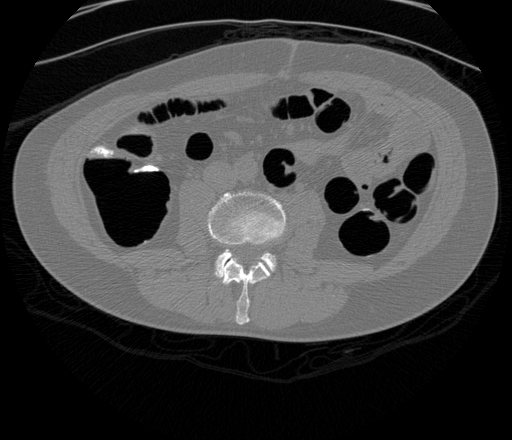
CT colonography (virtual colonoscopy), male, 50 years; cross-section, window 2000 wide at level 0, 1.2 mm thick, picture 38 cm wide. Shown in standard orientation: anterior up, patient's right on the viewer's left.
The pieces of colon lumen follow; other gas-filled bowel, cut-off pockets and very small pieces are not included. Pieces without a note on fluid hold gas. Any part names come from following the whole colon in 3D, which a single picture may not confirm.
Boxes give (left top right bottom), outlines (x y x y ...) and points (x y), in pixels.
The fluid lies against the anterior wall of the bowel, so the patient is prone.
Level: about 3 cm above the iliac crests. Colon lumen: 2 pieces.
1. Cecum, on the patient's right: (84 146 169 246); 4.7 cm wide; 10% of it is fluid, tagged (510 HU), up to 11 mm deep, fluid at (85 146 117 160) and (133 165 159 173).
2. Descending colon, on the patient's left: (339 211 388 255); 2.8 cm wide.
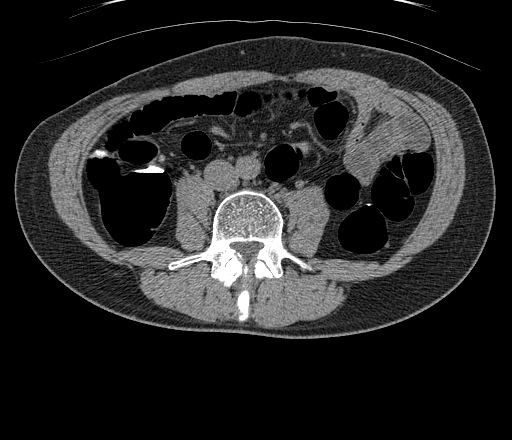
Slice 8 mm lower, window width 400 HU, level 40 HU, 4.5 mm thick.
2 separate pieces of colon lumen.
1. Cecum, on the patient's right: outline (96 153 113 161 114 177 118 180 148 167 162 169 168 178 170 193 162 217 156 225 145 228 152 233 142 242 122 243 106 226 103 188 89 173 91 156); 4.1 cm wide; 5% of it is fluid, tagged bright, near 1490 HU, up to 5 mm deep, fluid at (91 153 106 160) and (137 167 163 173).
2. Descending colon, on the patient's left: (339 207 385 251); 2.7 cm wide.
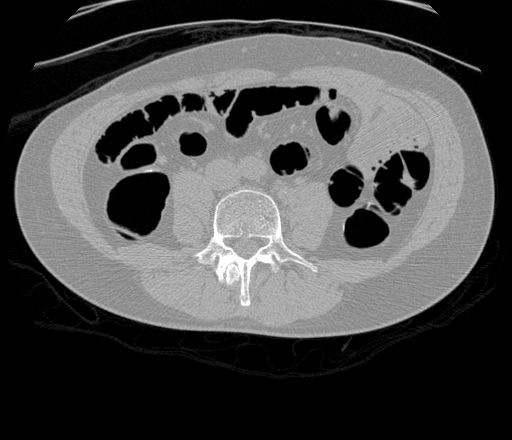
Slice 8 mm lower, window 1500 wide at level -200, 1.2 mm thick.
2 separate pieces of colon lumen.
1. Cecum, on the patient's right: (107 173 169 234); 3.9 cm wide.
2. Descending colon, on the patient's left: (345 209 388 247); 2.6 cm wide.